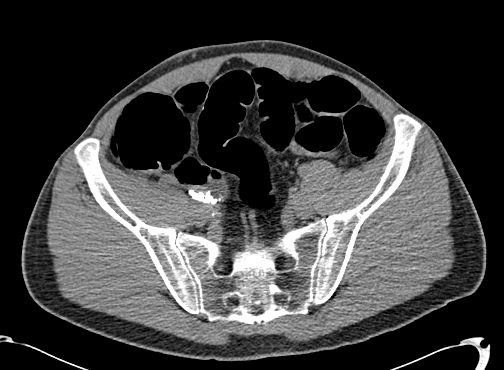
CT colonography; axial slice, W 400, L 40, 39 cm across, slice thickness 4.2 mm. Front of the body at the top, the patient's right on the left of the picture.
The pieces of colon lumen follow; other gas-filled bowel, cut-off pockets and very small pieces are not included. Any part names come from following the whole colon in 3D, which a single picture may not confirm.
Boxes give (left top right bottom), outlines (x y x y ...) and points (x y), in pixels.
Position: supine (lying on the back), as the fluid layers on the back side.
The slice lies about 8 cm below the iliac crests. 3 separate pieces of colon lumen.
1. Cecum, on the patient's right: (116 94 188 176); 4.7 cm wide; fluid fills about 10%, untagged (10 HU), fluid at (118 155 179 176).
2. Sigmoid colon, near the midline: outline (236 71 249 77 252 96 246 103 235 101 243 108 243 116 236 121 236 132 220 146 224 149 231 141 242 139 256 148 267 187 268 200 264 201 245 195 240 174 210 164 200 153 199 121 210 91 222 77); 2.8 cm wide; no fluid.
3. Sigmoid colon, on the patient's left: (344 106 382 155); 2.5 cm wide; filled with gas.